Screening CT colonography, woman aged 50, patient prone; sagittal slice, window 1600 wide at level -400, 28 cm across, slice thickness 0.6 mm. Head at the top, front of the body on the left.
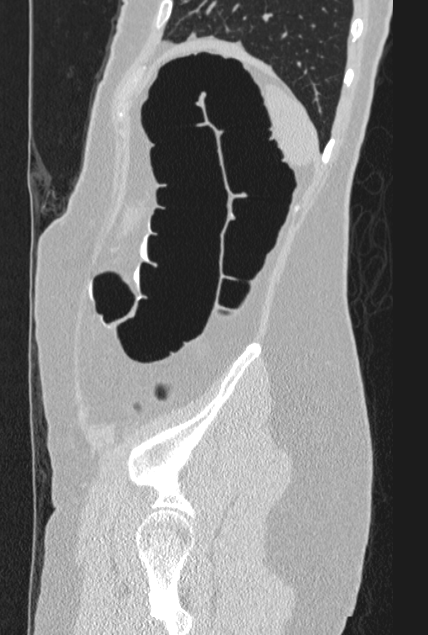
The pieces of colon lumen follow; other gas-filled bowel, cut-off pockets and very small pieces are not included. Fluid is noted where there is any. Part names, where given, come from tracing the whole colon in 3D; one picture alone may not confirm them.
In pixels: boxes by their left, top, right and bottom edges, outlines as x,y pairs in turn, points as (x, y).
The plane lies 10 cm left of the midline. 2 separate pieces of colon lumen.
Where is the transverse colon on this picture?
(l=89, t=272, r=134, b=322), 2.4 cm wide, fluid fills about 5%, contrast-tagged, about 330 HU, up to 4 mm deep, fluid at (l=89, t=280, r=94, b=299); stretch from the descending colon to the transverse colon, outline (199,53,238,60,249,74,270,123,268,140,276,143,295,185,275,242,246,281,243,299,236,307,220,304,223,280,239,280,223,271,224,236,236,218,233,201,248,195,230,189,224,129,209,120,207,92,201,90,194,104,203,121,194,125,212,129,227,195,214,300,200,333,163,358,141,362,127,354,118,327,148,297,141,290,141,265,158,264,144,259,141,247,145,236,158,235,151,219,156,208,166,209,158,204,157,191,167,185,154,174,155,143,142,124,142,107,165,64), 4.4 cm wide, a little fluid, contrast-tagged, about 740 HU, up to 6 mm deep, fluid at (l=141, t=236, r=150, b=260).